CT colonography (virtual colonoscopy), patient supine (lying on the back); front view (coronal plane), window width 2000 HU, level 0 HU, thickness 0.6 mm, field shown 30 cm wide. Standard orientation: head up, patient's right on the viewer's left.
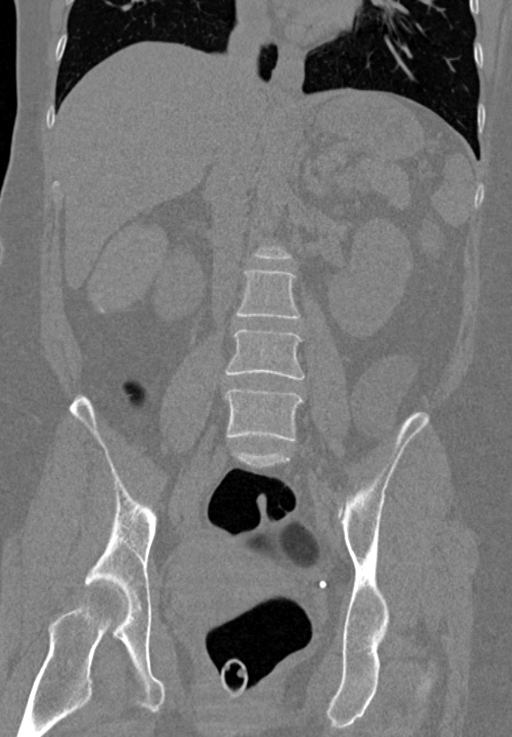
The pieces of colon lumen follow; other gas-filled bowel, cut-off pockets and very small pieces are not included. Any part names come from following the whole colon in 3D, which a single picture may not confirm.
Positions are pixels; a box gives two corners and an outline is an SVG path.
5 separate pieces of colon lumen.
Ascending colon, on the patient's right, at outline M133 225L158 228L168 245L149 286L139 298L129 302L121 312H99L86 288L94 279L112 237L120 229Z: 3.2 cm wide, filled with fluid, not tagged, about 80 HU. Rectum, near the midline, at outline M284 599L295 603L310 624L306 645L285 655L248 687V670L238 657L228 658L219 670L207 647L209 633L263 603Z: 3.4 cm wide, gas, with bright residue at its wall. Sigmoid colon near the rectum, near the midline, at outline M233 469L278 480L283 489L287 487L292 493L293 508L289 511L284 509V515L275 519L268 514L267 495L260 492L255 498L259 520L252 529L231 533L212 522L208 512L213 494Z: 2.7 cm wide, no fluid. Sigmoid colon, near the midline, at x1=285 y1=528 x2=316 y2=572: 1.4 cm wide, part gas, part fluid. Descending colon near the sigmoid colon, on the patient's left, at outline M396 355L409 358L413 377L396 404L389 428L382 433L371 434L355 418L352 394L360 379L374 364Z: 2.6 cm wide, fluid-filled, almost no gas, untagged (20 HU).